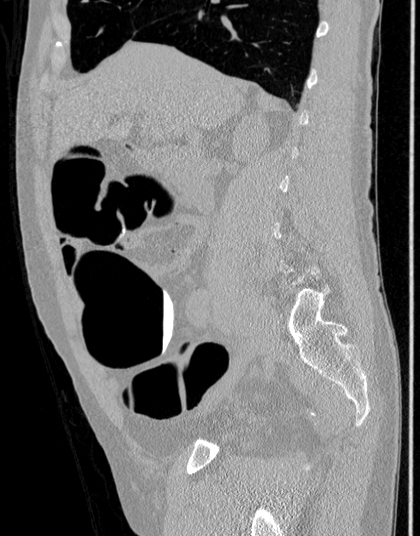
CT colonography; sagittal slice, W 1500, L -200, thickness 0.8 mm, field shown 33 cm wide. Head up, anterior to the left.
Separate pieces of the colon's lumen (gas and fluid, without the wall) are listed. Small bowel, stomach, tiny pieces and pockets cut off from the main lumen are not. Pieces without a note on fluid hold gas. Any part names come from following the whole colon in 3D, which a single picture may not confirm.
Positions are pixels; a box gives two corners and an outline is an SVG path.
The fluid lies against the back wall of the bowel, so the patient is supine (lying on the back).
The plane lies 4 cm right of the midline. The open lumen of the colon shows in 5 places.
1. Transverse colon near the right colic (hepatic) flexure: outline M79 158L103 165L95 211L102 209L111 182L128 188L125 179L138 175L152 178L167 194L171 207L157 216L153 213L157 200L152 198L149 208L144 200L145 217L133 229H127L124 215L117 207L115 216L121 229L108 244L61 231L56 224L52 196L54 166L61 160Z; 3.7 cm wide.
2. Transverse colon: x1=71 y1=147 x2=98 y2=155; 0.5 cm wide.
3. Cecum: x1=74 y1=251 x2=172 y2=367; 6.9 cm wide; 5% of it is fluid, contrast-tagged, about 1160 HU, up to 9 mm deep, fluid at x1=162 y1=290 x2=172 y2=351.
4. Sigmoid colon: x1=132 y1=364 x2=180 y2=418; 3.4 cm wide.
5. Sigmoid colon: outline M207 342L216 343L225 349L228 358L227 367L206 388L196 405L188 409L183 373L188 368L196 347Z; 2.8 cm wide.